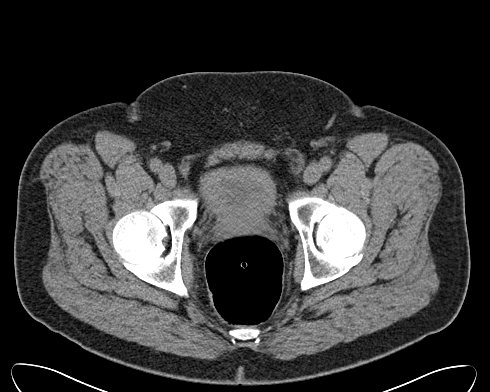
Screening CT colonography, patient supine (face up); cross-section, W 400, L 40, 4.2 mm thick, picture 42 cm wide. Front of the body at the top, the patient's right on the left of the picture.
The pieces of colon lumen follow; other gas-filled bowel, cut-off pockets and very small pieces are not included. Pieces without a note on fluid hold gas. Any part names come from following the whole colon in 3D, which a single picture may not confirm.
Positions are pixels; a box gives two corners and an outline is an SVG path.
Level: about 13 cm below the iliac crests. The open lumen of the colon shows in one place.
1. Rectum, near the midline: x1=206 y1=238 x2=282 y2=323; 6.1 cm wide.